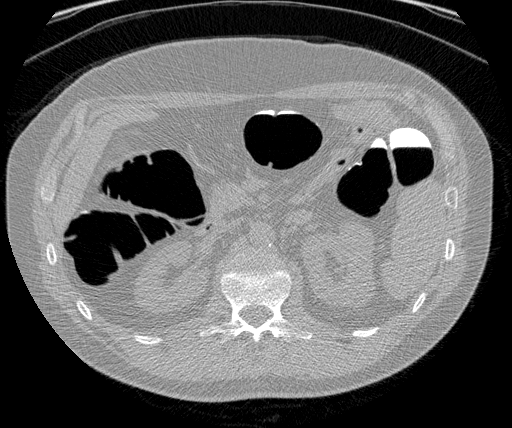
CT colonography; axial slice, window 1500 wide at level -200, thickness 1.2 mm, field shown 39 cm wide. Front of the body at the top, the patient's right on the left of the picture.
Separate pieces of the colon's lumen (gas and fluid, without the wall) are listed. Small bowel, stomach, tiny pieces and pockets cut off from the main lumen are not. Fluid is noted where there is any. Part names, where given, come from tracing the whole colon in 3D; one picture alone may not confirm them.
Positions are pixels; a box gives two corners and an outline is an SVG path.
Patient prone (lying on the front): fluid settles along the front wall.
Level: about 12 cm above the iliac crests. The open lumen of the colon shows in 5 places.
1. Colonic loop, on the patient's right: outline M92 211L129 216L145 244L128 258H123L120 251L111 245L117 268L105 275L103 277L107 279L99 284L83 280L76 269L74 256L64 245V242L73 241L78 236L75 233L65 235L71 222Z; 3.0 cm wide.
2. Colonic loop, on the patient's right: outline M163 150L178 153L189 165L201 196L203 213L174 217L155 208L134 204L128 198L124 200L118 193L116 198L112 197L107 184L106 193L103 190L106 176L122 171L125 162L132 164L134 158L144 156L146 163L152 165L151 154Z; 4.0 cm wide.
3. Colonic loop, on the patient's right: outline M140 214L151 215L155 218L160 217L166 220L172 227L173 232L170 234L165 229L164 236L151 242L142 230L135 217Z; 1.7 cm wide.
4. Colonic loop, near the midline: x1=244 y1=110 x2=321 y2=168; 4.2 cm wide; 5% of it is fluid, tagged bright, near 710 HU, up to 5 mm deep, fluid at x1=259 y1=110 x2=296 y2=116.
5. Colonic loop, on the patient's left: outline M400 128H412L425 136L432 168L421 179L403 184L398 178L394 150L386 149L391 175L387 197L377 212L364 216L341 201L338 185L353 167L363 164L362 159L373 140L381 138L390 142L391 133Z; 3.5 cm wide; about 20% fluid, tagged (1590 HU), up to 17 mm deep, fluid at x1=370 y1=128 x2=429 y2=149.